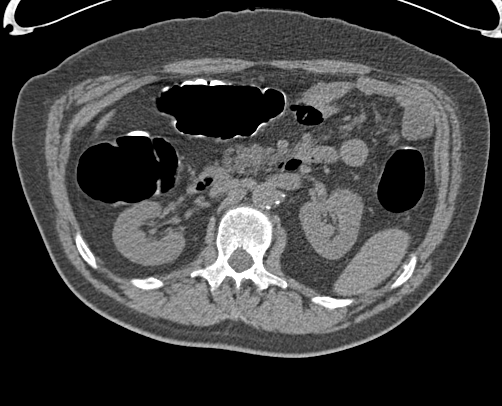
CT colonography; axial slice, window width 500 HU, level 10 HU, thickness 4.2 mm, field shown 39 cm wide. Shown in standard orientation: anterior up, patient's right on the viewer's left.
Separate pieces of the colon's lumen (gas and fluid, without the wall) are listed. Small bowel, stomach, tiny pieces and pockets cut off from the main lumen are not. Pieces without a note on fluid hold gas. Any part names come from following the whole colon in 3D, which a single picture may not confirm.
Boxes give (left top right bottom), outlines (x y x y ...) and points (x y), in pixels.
Patient prone (face down): fluid settles along the anterior wall.
Height: about 10 cm above the top of the iliac crests. Colon lumen: 3 pieces.
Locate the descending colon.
On the patient's left, (379 151 422 210), 3.2 cm wide.
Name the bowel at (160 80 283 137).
Transverse colon near the hepatic flexure, 4.2 cm wide, about 5% fluid, contrast-tagged, about 580 HU, up to 5 mm deep, fluid at (182 80 228 86).
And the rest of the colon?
Ascending colon, on the patient's right, (78 131 175 201), 4.1 cm wide, under 5% fluid, tagged (770 HU), up to 6 mm deep, fluid at (128 131 147 138).